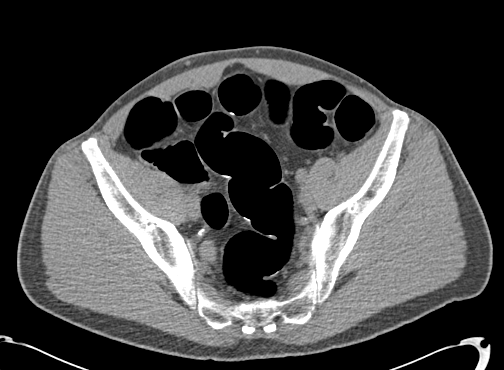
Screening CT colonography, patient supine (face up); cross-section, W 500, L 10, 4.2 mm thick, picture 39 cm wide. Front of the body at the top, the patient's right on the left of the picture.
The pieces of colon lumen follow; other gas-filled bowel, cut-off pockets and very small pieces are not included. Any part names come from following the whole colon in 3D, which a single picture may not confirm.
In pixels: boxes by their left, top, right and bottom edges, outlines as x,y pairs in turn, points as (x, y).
The slice lies about 9 cm below the top of the iliac crests. 5 separate pieces of colon lumen.
1. Cecum, on the patient's right: (l=126, t=98, r=175, b=146); 3.0 cm wide; no fluid.
2. Sigmoid colon near the rectum, across the midline: outline (215,114,226,116,231,122,228,129,218,130,223,139,231,133,244,133,269,147,278,162,280,177,267,188,273,190,282,184,290,193,291,234,286,259,273,272,260,276,263,282,272,285,269,294,240,287,228,278,225,270,226,248,235,236,251,232,275,242,279,238,257,229,249,217,238,211,229,192,233,176,215,170,201,155,196,139); 3.7 cm wide; gas-filled, no fluid.
3. Sigmoid colon, on the patient's right: (l=202, t=194, r=227, b=226); 1.9 cm wide; filled with gas.
4. Sigmoid colon, near the midline: (l=219, t=75, r=258, b=113); 2.2 cm wide; gas-filled, no fluid.
5. Sigmoid colon, on the patient's left: (l=336, t=96, r=373, b=140); 2.7 cm wide; gas only.